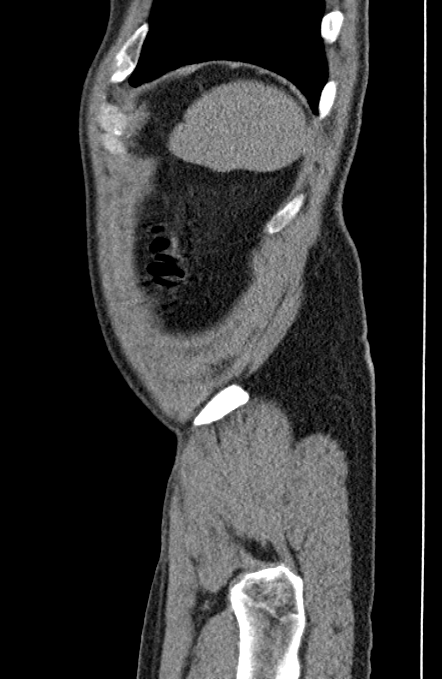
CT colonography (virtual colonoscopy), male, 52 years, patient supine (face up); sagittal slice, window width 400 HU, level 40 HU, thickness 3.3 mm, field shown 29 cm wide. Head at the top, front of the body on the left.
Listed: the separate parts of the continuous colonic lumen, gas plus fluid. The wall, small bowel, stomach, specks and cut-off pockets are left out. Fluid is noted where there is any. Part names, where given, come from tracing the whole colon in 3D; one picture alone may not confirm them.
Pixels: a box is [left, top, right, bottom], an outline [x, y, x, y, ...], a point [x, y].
The plane lies 12 cm left of the midline. One piece of colon lumen.
| Part | Place | Width |
| --- | --- | --- |
| descending colon | [150, 263, 168, 273] | 0.7 cm |